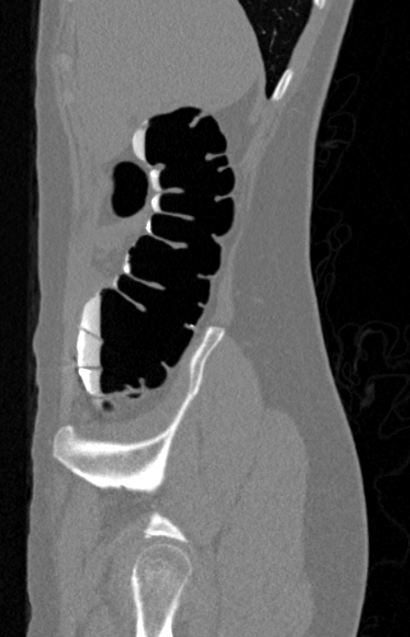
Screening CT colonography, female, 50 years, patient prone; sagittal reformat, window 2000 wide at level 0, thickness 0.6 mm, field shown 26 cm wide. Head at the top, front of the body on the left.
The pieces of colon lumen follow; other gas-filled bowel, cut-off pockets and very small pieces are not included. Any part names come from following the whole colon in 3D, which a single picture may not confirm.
Positions are pixels; a box gives two corners and an outline is an SVG path.
The plane lies 10 cm right of the midline. The open lumen of the colon shows in 2 places.
1. Stretch from the ascending colon to the cecum: outline M181 108L199 111L187 123L190 128L201 118L214 120L225 148L207 152L204 159L224 155L227 163L216 171L229 168L233 175L230 190L213 197L232 201L228 229L210 234L219 247L218 267L213 274L197 273L209 284L206 302L196 303L202 309L195 323L182 324L192 333L179 358L172 365L159 362L165 377L158 386L148 387L138 377V387L124 383L110 392L87 391L77 365L83 306L96 292L113 290L146 312L145 305L115 288L114 278L166 287L125 272V254L144 235L172 249L188 247L148 232L147 220L154 215L195 217L153 209L156 193L179 195L185 189L155 190L151 169L164 170L166 164L139 158L132 140L146 118Z; 5.0 cm wide; 15% of it is fluid, tagged (670 HU), up to 17 mm deep, fluid at x1=132 y1=118 x2=150 y2=162, x1=150 y1=169 x2=162 y2=190, x1=151 y1=193 x2=162 y2=211, x1=146 y1=219 x2=153 y2=233, x1=123 y1=254 x2=131 y2=272, x1=113 y1=277 x2=119 y2=288 and x1=77 y1=292 x2=103 y2=391.
2. Transverse colon: x1=112 y1=161 x2=147 y2=215; 2.0 cm wide; gas only.